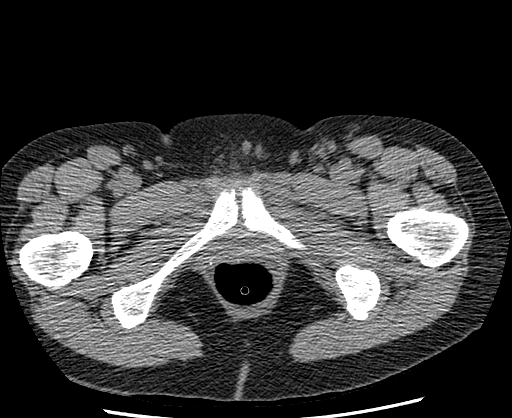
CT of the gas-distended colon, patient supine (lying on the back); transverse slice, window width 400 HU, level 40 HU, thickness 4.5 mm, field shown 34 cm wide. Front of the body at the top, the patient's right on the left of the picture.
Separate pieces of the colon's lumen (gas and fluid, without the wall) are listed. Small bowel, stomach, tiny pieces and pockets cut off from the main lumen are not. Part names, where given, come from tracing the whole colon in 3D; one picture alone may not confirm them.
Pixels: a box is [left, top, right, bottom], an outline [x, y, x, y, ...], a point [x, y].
Height: about 18 cm below the top of the iliac crests. The open lumen of the colon shows in one place.
1. Rectum: [216, 265, 268, 302]; 2.3 cm wide; gas-filled, no fluid.